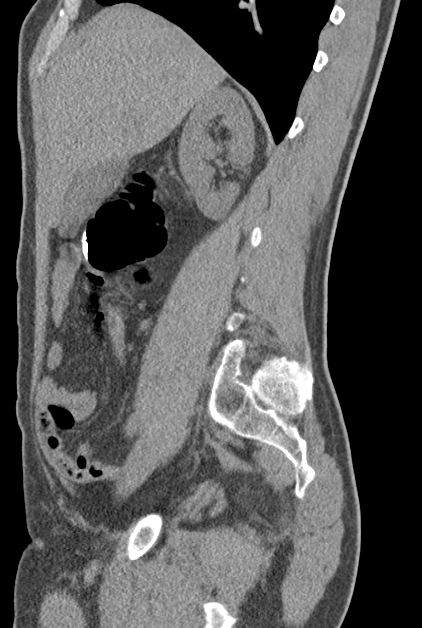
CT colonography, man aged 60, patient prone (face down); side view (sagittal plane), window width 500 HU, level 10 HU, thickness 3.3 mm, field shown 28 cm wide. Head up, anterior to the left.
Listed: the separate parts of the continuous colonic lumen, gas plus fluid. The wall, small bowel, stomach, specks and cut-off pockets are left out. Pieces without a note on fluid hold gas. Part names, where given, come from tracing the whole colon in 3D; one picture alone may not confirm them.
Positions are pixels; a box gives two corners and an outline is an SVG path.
The plane lies 5 cm right of the midline. Colon lumen: one piece.
Transverse colon near the hepatic flexure at outline M131 186L150 192L149 199L162 217V221L155 219L152 223L156 228H163L164 242L156 253L144 254L142 259L100 269L85 257L83 233L88 231L89 222L97 218L98 211L106 204L115 205L121 200L129 211H137L138 204L123 195H136Z: 3.7 cm wide, a little fluid, tagged bright, near 760 HU, up to 5 mm deep, fluid at x1=83 y1=232 x2=89 y2=254.